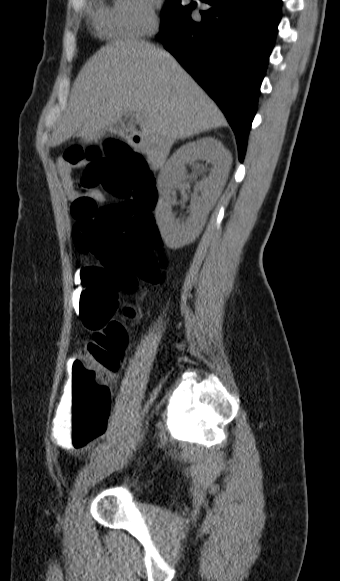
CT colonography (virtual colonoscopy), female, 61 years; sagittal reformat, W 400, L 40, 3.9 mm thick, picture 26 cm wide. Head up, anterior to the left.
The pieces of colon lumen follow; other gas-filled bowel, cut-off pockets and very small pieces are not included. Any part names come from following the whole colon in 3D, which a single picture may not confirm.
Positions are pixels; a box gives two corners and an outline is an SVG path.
The fluid lies against the front wall of the bowel, so the patient is prone (lying on the front).
The plane lies 5 cm right of the midline. The open lumen of the colon shows in 4 places.
1. Cecum: x1=53 y1=361 x2=109 y2=447; 3.8 cm wide; 35% of it is fluid, tagged bright, near 360 HU, up to 18 mm deep, fluid at x1=53 y1=362 x2=75 y2=447.
2. Transverse colon: x1=73 y1=269 x2=116 y2=327; 2.5 cm wide; 15% of it is fluid, contrast-tagged, about 780 HU, up to 10 mm deep, fluid at x1=73 y1=271 x2=85 y2=312.
3. Cecum near the ascending colon: outline M90 345L98 348L110 356L116 362V365L114 367H109L97 359L93 352L90 350Z; 0.8 cm wide; gas-filled, no fluid.
4. Upper cecum or lowest ascending colon: outline M112 323H117L120 325L125 333V343L122 345L118 343L116 344L121 350L120 354H117L101 344L95 338L97 335H100L107 340L114 342L115 340L106 332Z; 1.1 cm wide; gas-filled, no fluid.